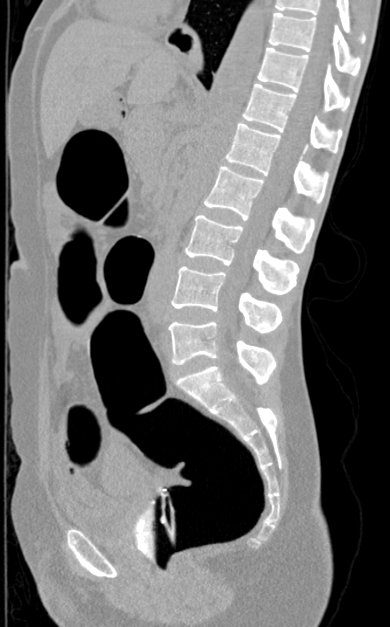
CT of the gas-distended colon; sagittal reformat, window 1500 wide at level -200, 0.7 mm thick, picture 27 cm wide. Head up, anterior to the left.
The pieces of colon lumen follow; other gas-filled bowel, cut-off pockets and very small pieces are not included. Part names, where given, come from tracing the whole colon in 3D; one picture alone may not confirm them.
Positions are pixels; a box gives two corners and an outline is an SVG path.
Position: prone (face down), as the fluid layers on the front side.
The plane lies in the midline. 6 separate pieces of colon lumen.
1. Cecum: x1=55 y1=406 x2=100 y2=463; 2.8 cm wide; fluid fills about 15%, not tagged, about 30 HU, up to 9 mm deep, fluid at x1=55 y1=420 x2=67 y2=452.
2. Transverse colon: x1=57 y1=130 x2=127 y2=220; 4.7 cm wide; gas-filled, no fluid.
3. Transverse colon: x1=58 y1=232 x2=101 y2=323; 2.8 cm wide; gas only.
4. Stretch from the rectum to the sigmoid colon: outline M117 310L132 312L139 319L164 380V393L135 413L151 412L167 399L182 401L228 430L248 450L262 483L263 507L250 529L228 541L174 551L164 568L156 559L154 564L145 558L137 543L136 526L143 521V509L150 504L156 508L159 499L158 520L174 549L176 510L168 489L175 485L190 487L192 481L181 474L186 463L183 460L172 467L160 465L108 418L87 339L110 312Z; 5.1 cm wide; fluid fills about 5%, tagged (440 HU), up to 15 mm deep, fluid at x1=136 y1=504 x2=157 y2=564.
5. Sigmoid colon: x1=104 y1=236 x2=153 y2=303; 3.0 cm wide; gas only.
6. Transverse colon: outline M124 200L126 201L127 213L123 224L115 226L105 224V221Z; 1.0 cm wide; no fluid.